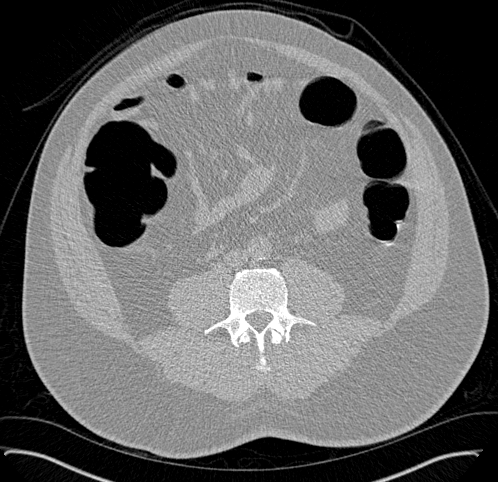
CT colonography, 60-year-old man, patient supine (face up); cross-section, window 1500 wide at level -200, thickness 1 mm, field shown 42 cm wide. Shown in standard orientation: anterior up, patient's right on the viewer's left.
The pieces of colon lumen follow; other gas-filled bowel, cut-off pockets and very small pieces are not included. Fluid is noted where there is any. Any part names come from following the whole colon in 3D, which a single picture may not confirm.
Boxes give (left top right bottom), outlines (x y x y ...) and points (x y), in pixels.
Height: about 2 cm above the iliac crests. Colon lumen: 4 pieces.
Ascending colon near the cecum, on the patient's right, at (84 121 175 246): 5.3 cm wide. Sigmoid colon, on the patient's left, at (299 77 355 125): 3.8 cm wide. Sigmoid colon, on the patient's left, at (357 129 405 178): 3.6 cm wide. Descending colon, on the patient's left, at (363 181 408 239): 3.0 cm wide, gas, with bright residue at its wall.